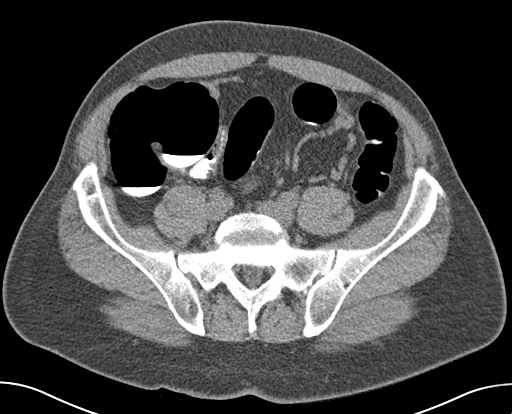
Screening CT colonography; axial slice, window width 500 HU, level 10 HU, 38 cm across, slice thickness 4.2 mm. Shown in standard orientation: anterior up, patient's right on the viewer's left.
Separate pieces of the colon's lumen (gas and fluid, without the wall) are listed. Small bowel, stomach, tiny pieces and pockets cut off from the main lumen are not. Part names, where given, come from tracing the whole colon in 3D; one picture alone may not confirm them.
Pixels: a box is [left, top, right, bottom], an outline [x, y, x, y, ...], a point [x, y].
The fluid lies against the posterior wall of the bowel, so the patient is supine (lying on the back).
The slice lies about 4 cm below the top of the iliac crests. Colon lumen: 4 pieces.
Cecum near the ascending colon, on the patient's right, at [110, 84, 217, 194]: 4.8 cm wide, about 10% fluid, contrast-tagged, about 940 HU, up to 10 mm deep, fluid at [165, 152, 204, 165] and [124, 185, 159, 194]. Sigmoid colon, near the midline, at outline [256, 98, 262, 98, 268, 103, 272, 111, 272, 120, 248, 166, 240, 175, 232, 177, 227, 174, 225, 165, 230, 129, 241, 109]: 2.5 cm wide, no fluid. Sigmoid colon, on the patient's left, at [293, 84, 335, 121]: 2.6 cm wide, gas only. Sigmoid colon near the descending colon, on the patient's left, at outline [367, 103, 383, 109, 387, 117, 394, 120, 396, 126, 392, 133, 394, 142, 390, 168, 388, 171, 382, 169, 378, 171, 381, 176, 387, 177, 387, 184, 383, 189, 375, 186, 373, 189, 376, 195, 362, 200, 357, 197, 360, 191, 354, 187, 356, 174, 362, 167, 359, 160, 368, 145, 381, 146, 384, 142, 382, 137, 366, 135, 360, 112]: 2.0 cm wide, gas, with bright residue at its wall.
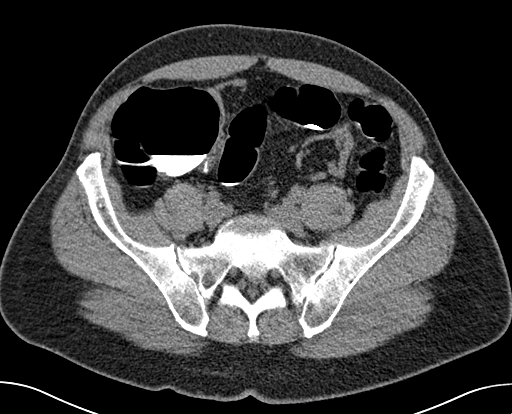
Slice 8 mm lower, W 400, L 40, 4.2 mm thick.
The open lumen of the colon shows in 8 places.
Cecum, on the patient's right, at [113, 88, 217, 175]: 5.5 cm wide, fluid fills about 15%, tagged bright, near 1000 HU, up to 17 mm deep, fluid at [153, 153, 206, 175]. Cecum-ascending junction, on the patient's right, at outline [118, 142, 143, 155, 146, 158, 146, 161, 149, 162, 148, 164, 146, 164, 144, 160, 124, 160, 122, 163, 120, 162, 116, 150]: 1.1 cm wide, no fluid. Cecum-ascending junction, on the patient's right, at [124, 167, 153, 182]: 1.1 cm wide, gas-filled, no fluid. Sigmoid colon, near the midline, at outline [248, 110, 258, 112, 263, 119, 263, 131, 259, 143, 249, 145, 255, 152, 254, 162, 240, 180, 221, 180, 219, 177, 221, 160, 227, 141, 234, 137, 230, 132, 231, 125, 240, 114]: 2.3 cm wide, gas-filled; some tagged residue lies along the wall. Sigmoid colon, on the patient's left, at [275, 86, 339, 127]: 2.6 cm wide, gas-filled; some tagged residue lies along the wall. Sigmoid colon, on the patient's left, at [350, 100, 361, 117]: 0.7 cm wide, gas only. Sigmoid colon, on the patient's left, at [360, 107, 390, 135]: 1.9 cm wide, filled with gas. Sigmoid-descending junction, on the patient's left, at [360, 155, 382, 187]: 1.1 cm wide, gas only.
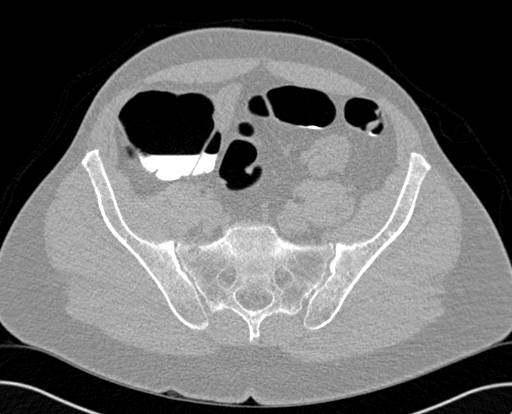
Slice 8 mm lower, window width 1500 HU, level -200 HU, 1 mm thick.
6 separate pieces of colon lumen.
Cecum, on the patient's right, at [119, 91, 220, 179]: 5.2 cm wide, fluid fills about 25%, tagged bright, near 950 HU, up to 22 mm deep, fluid at [139, 151, 215, 179]. Sigmoid colon, near the midline, at [220, 140, 260, 188]: 1.9 cm wide, gas only. Sigmoid colon, near the midline, at [240, 123, 252, 135]: 0.8 cm wide, gas only. Sigmoid colon, near the midline, at [249, 96, 267, 115]: 1.1 cm wide, gas only. Sigmoid colon, on the patient's left, at [267, 86, 334, 126]: 2.7 cm wide, gas, with bright residue at its wall. Sigmoid colon, on the patient's left, at [345, 98, 376, 129]: 2.0 cm wide, gas-filled, no fluid.